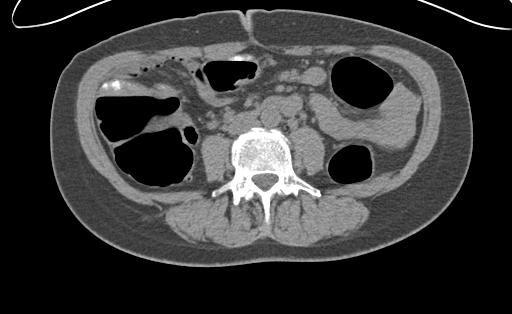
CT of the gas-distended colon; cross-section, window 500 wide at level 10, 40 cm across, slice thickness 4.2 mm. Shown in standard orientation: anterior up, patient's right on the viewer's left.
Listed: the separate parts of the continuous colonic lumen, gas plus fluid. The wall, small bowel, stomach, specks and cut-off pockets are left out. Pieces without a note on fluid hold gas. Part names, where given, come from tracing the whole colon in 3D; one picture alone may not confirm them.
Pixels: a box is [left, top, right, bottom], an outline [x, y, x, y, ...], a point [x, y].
Patient prone (lying on the front): fluid settles along the front wall.
Level: about 3 cm above the iliac crests. The open lumen of the colon shows in 5 places.
| Part | Side | Place | Width | Content |
| --- | --- | --- | --- | --- |
| cecum | on the patient's right | outline [118, 77, 128, 78, 148, 89, 163, 90, 169, 87, 175, 92, 177, 106, 171, 111, 154, 112, 136, 131, 110, 139, 101, 127, 104, 119, 97, 114, 96, 91, 105, 81] | 4.0 cm | fluid fills about 35%, not tagged, about 60 HU, up to 20 mm deep, fluid at [96, 77, 175, 102] |
| cecum | on the patient's right | [116, 131, 191, 184] | 3.9 cm | gas |
| transverse colon | on the patient's right | [206, 54, 255, 89] | 2.4 cm | 25% of it is fluid, up to 7 mm deep, fluid at [207, 54, 253, 62] |
| descending colon | on the patient's left | [330, 147, 369, 181] | 2.6 cm | gas |
| transverse colon | on the patient's left | [332, 58, 392, 106] | 3.3 cm | gas |